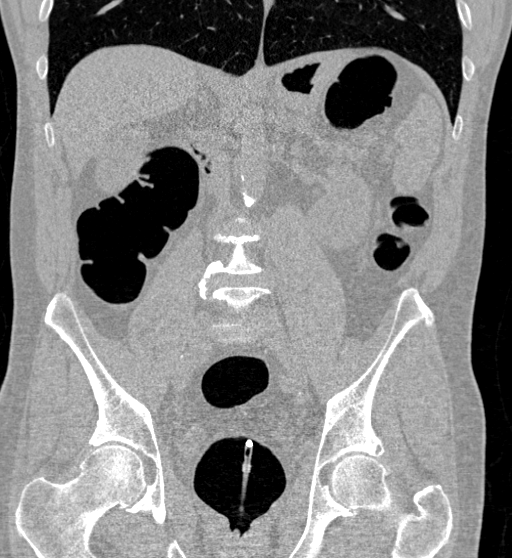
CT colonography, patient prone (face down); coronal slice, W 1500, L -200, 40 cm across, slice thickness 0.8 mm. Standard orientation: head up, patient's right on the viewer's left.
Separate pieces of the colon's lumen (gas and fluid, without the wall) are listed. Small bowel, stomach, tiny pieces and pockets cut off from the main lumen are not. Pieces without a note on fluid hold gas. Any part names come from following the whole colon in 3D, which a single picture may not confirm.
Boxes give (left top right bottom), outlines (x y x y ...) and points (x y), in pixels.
6 separate pieces of colon lumen.
1. Right colic (hepatic) flexure running into the ascending colon, on the patient's right: outline (166 147 182 149 195 162 195 203 177 227 162 226 168 236 158 253 151 257 141 251 137 253 136 258 145 269 137 295 125 302 107 301 84 280 83 264 91 265 94 261 80 256 77 222 83 212 99 210 99 204 107 199 114 198 123 204 125 200 119 195 135 180 141 187 153 188 153 182 141 178 147 180 150 174 140 171 151 160 151 153); 4.7 cm wide.
2. Rectum, near the midline: outline (228 438 246 438 237 516 248 514 243 504 253 466 252 440 274 456 285 480 280 495 264 512 256 513 241 533 239 528 230 527 227 516 200 498 194 486 196 468 207 450 215 442); 3.6 cm wide; gas-filled; some tagged residue lies along the wall.
3. Sigmoid colon, near the midline: (202 356 267 406); 3.7 cm wide.
4. Descending colon running into the left colic (splenic) flexure, on the patient's left: (325 56 395 128); 3.9 cm wide.
5. Descending colon, on the patient's left: outline (386 233 399 239 394 241 395 246 398 249 404 246 408 247 408 253 403 261 392 269 386 269 380 266 374 256 375 251 380 247 382 242 379 241 378 238 381 234); 1.9 cm wide.
6. Descending colon, on the patient's left: (391 197 427 225); 1.6 cm wide.